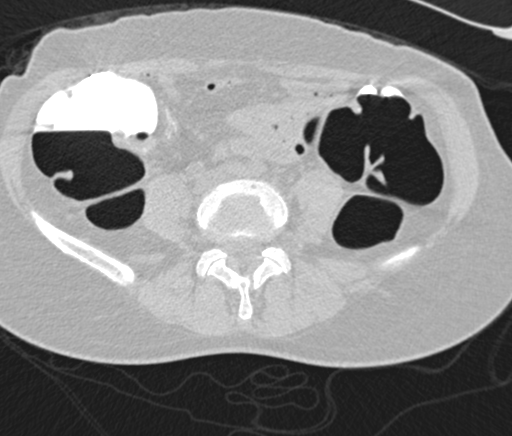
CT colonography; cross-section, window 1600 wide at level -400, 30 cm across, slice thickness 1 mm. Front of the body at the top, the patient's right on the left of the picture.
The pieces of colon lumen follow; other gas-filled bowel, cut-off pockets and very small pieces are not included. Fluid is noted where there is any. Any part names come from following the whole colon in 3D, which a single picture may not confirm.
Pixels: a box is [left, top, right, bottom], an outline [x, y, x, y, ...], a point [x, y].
Position: prone, as the fluid layers on the anterior side.
The slice lies at the iliac crests. 5 separate pieces of colon lumen.
| Part | Side | Place | Width | Content |
| --- | --- | --- | --- | --- |
| cecum near the ascending colon | on the patient's right | [32, 79, 156, 199] | 4.3 cm | about 50% fluid, tagged bright, near 840 HU, up to 33 mm deep, fluid at [36, 79, 156, 135] |
| ascending colon near the cecum | on the patient's right | [87, 190, 143, 228] | 1.8 cm | gas |
| transverse colon | on the patient's left | [305, 120, 316, 141] | 0.5 cm | gas |
| transverse colon | on the patient's left | outline [366, 86, 377, 91, 396, 89, 409, 106, 407, 118, 421, 117, 424, 136, 438, 156, 442, 171, 440, 189, 432, 200, 414, 203, 370, 188, 370, 176, 383, 186, 387, 181, 382, 170, 376, 168, 385, 156, 381, 153, 371, 162, 368, 143, 362, 151, 361, 175, 352, 181, 336, 172, 320, 154, 321, 137, 330, 113, 348, 108, 360, 115, 363, 108, 358, 98] | 3.3 cm | fluid fills about 5%, contrast-tagged, about 880 HU, up to 8 mm deep, fluid at [360, 86, 402, 98] |
| junction of the sigmoid and descending colon | on the patient's left | [333, 196, 401, 247] | 2.9 cm | gas |